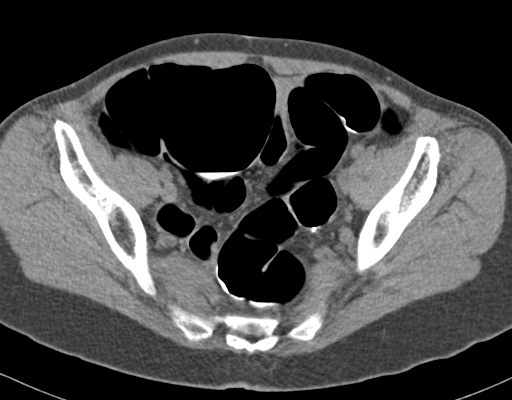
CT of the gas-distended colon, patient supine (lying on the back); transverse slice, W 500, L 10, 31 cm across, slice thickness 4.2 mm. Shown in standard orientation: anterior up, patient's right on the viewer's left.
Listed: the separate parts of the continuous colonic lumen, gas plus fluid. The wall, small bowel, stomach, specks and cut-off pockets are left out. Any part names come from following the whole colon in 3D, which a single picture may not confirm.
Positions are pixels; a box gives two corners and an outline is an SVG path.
Level: about 9 cm below the iliac crests. Colon lumen: 8 pieces.
| Part | Side | Place | Width | Content |
| --- | --- | --- | --- | --- |
| colon | on the patient's right | x1=104 y1=121 x2=120 y2=139 | 0.5 cm | gas only |
| colon | on the patient's right | x1=107 y1=64 x2=274 y2=169 | 5.8 cm | no fluid |
| colon | on the patient's right | x1=160 y1=207 x2=193 y2=234 | 1.3 cm | filled with gas |
| colon | near the midline | x1=219 y1=234 x2=301 y2=299 | 2.5 cm | gas, with bright residue at its wall |
| colon | near the midline | x1=224 y1=178 x2=244 y2=210 | 1.2 cm | gas only |
| colon | near the midline | outline M276 200H280L283 203L295 223L291 233L280 240H274L240 227L246 217L261 210L270 202L274 203Z | 2.0 cm | filled with gas |
| colon | on the patient's left | x1=291 y1=180 x2=335 y2=228 | 2.3 cm | filled with gas |
| colon | on the patient's left | outline M323 74L351 76L362 81L370 89L378 107L377 117L371 126L359 130L350 127L345 116L307 85L310 77Z | 2.4 cm | gas-filled; some tagged residue lies along the wall |